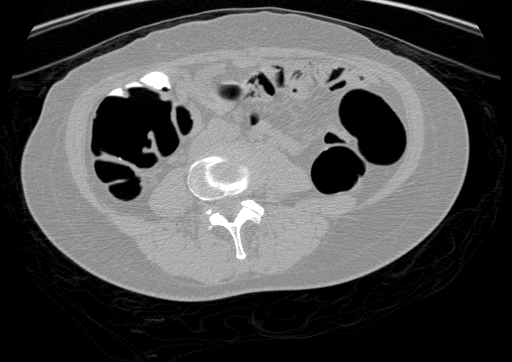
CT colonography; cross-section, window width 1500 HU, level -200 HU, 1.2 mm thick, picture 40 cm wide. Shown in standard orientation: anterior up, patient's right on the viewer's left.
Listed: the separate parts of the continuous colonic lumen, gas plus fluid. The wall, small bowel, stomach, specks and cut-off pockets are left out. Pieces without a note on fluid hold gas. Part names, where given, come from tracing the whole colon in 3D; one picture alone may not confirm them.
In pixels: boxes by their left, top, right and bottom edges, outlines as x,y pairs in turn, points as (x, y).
Patient prone (face down): fluid settles along the anterior wall.
The slice lies about 2 cm above the top of the iliac crests. Colon lumen: 5 pieces.
Ascending colon near the cecum, on the patient's right, at outline (151,71,156,71,156,88,148,90,157,94,159,100,170,103,169,119,178,139,174,150,163,155,150,129,146,133,150,145,141,148,142,154,151,153,156,159,148,167,101,149,95,154,91,146,93,124,104,95,138,81): 4.2 cm wide, 10% of it is fluid, tagged (840 HU), fluid at outline (151,71,156,71,155,89,150,87,148,89,147,86,146,88,127,88,123,91,125,98,118,96,106,97,104,95,114,89,122,88,129,83,138,81). Ascending colon, on the patient's right, at outline (96,161,109,162,128,167,139,181,139,192,129,199,115,196,110,191,110,186,124,183,128,179,116,178,106,182,103,181,97,174,95,168): 1.5 cm wide. Ascending colon near the cecum, on the patient's right, at (l=177, t=107, r=191, b=134): 1.1 cm wide. Descending colon, on the patient's left, at (l=311, t=147, r=364, b=193): 3.3 cm wide. Transverse colon, on the patient's left, at (l=339, t=90, r=405, b=164): 3.6 cm wide.